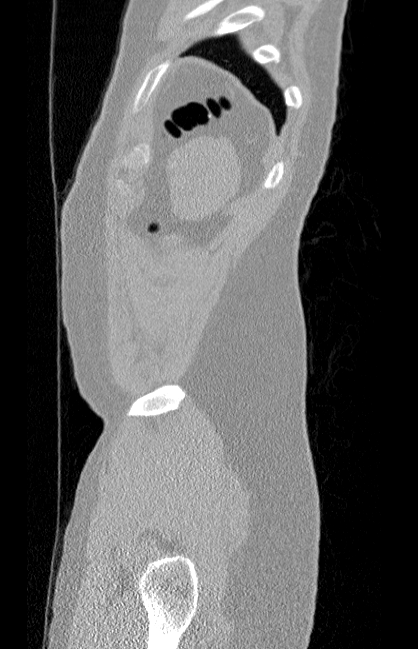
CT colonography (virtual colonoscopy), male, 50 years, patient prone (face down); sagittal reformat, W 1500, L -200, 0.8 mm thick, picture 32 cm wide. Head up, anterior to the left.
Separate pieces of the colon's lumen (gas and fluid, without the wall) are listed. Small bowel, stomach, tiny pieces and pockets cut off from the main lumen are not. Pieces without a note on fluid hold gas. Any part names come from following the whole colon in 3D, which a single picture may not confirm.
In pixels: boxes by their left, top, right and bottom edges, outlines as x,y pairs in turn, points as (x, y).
The plane lies 14 cm left of the midline. Colon lumen: 2 pieces.
1. Loop of colon: outline (189,103,197,103,202,105,207,112,207,120,203,123,197,122,188,130,175,123,175,126,180,132,177,137,166,128,165,122,170,121,174,124,175,122,172,115,173,112); 1.6 cm wide.
2. Loop of colon: (l=207, t=99, r=219, b=116); 0.7 cm wide.